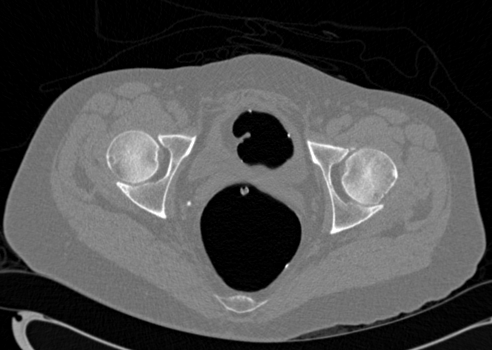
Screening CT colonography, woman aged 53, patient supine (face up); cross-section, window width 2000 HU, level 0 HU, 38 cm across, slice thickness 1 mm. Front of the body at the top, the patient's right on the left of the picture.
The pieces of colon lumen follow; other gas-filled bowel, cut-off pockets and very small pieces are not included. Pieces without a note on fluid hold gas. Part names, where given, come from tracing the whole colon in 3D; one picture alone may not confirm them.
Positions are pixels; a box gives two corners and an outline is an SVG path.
Level: about 13 cm below the top of the iliac crests. The open lumen of the colon shows in 2 places.
| Part | Side | Place | Width |
| --- | --- | --- | --- |
| rectum | across the midline | x1=201 y1=185 x2=300 y2=290 | 6.8 cm |
| sigmoid colon | near the midline | x1=233 y1=112 x2=292 y2=167 | 3.0 cm |